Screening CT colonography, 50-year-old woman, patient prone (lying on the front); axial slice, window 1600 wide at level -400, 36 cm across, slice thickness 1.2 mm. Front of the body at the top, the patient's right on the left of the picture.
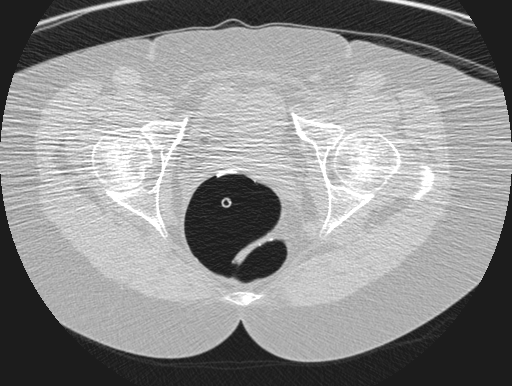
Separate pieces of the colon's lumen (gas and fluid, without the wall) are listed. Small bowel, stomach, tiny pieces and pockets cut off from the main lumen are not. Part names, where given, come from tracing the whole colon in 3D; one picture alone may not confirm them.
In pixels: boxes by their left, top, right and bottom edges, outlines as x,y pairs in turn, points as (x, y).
Height: about 13 cm below the iliac crests. One piece of colon lumen.
Rectum near the sigmoid colon, near the midline, at (l=185, t=169, r=286, b=281): 5.2 cm wide, under 5% fluid, tagged bright, near 390 HU, up to 6 mm deep, fluid at (l=212, t=169, r=242, b=177).